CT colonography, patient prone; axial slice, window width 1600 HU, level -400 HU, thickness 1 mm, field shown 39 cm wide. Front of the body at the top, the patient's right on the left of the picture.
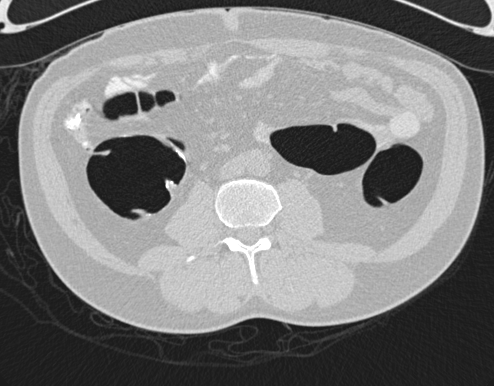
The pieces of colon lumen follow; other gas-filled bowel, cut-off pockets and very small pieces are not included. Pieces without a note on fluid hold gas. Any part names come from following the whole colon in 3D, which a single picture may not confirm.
Pixels: a box is [left, top, right, bottom], an outline [x, y, x, y, ...], a point [x, y].
The slice lies about 4 cm above the top of the iliac crests. 6 separate pieces of colon lumen.
Ascending colon, on the patient's right, at [87, 136, 184, 218]: 5.0 cm wide, gas, with bright residue at its wall. Transverse colon, on the patient's right, at [104, 93, 136, 118]: 1.5 cm wide. Transverse colon, on the patient's right, at [139, 92, 153, 110]: 1.0 cm wide. Transverse colon, on the patient's right, at [156, 91, 174, 105]: 0.9 cm wide. Sigmoid colon, on the patient's left, at [270, 124, 375, 174]: 3.4 cm wide. Descending colon, on the patient's left, at [363, 145, 422, 205]: 3.7 cm wide.